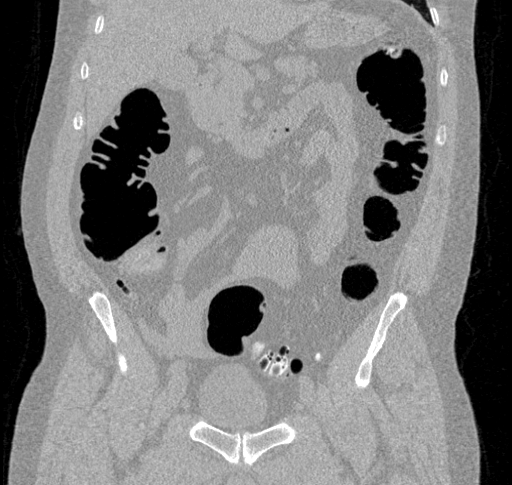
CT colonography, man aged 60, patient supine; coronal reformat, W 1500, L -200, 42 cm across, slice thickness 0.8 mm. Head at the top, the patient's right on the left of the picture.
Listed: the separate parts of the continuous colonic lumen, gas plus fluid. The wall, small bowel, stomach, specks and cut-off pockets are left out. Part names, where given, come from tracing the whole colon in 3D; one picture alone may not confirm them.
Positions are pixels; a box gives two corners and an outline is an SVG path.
The open lumen of the colon shows in 10 places.
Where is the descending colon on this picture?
On the patient's left, x1=357 y1=50 x2=425 y2=133, 4.1 cm wide, gas-filled, no fluid; descending colon near the sigmoid colon, on the patient's left, x1=364 y1=196 x2=399 y2=240, 2.6 cm wide, filled with gas; on the patient's left, outline M389 141H397L402 145L413 141L424 143L417 148L418 153L426 154L424 166L422 168L413 161L409 164L415 171L421 173L420 177L414 174L410 177L418 182L411 190L406 189L398 193L390 192L380 184L381 182L374 174L376 169L385 163L393 169L399 166L396 160L384 157L385 144Z, 2.0 cm wide, filled with gas.
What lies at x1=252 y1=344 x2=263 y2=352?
Sigmoid colon, 0.6 cm wide, fluid-filled, almost no gas, tagged (300 HU).
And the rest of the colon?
Ascending colon near the cecum, on the patient's right, outline M139 89L157 98L168 128L156 132L169 140L160 152L148 145L149 156L138 155L147 165H136L143 177L132 172L125 183L140 181L137 189L151 185L155 206L146 214L156 215L157 222L116 258L104 260L87 247L85 241L93 240L81 230V172L88 163L107 168L92 158L111 159L92 149L94 141L118 147L100 134L109 126L120 128L115 117L122 101Z, 5.2 cm wide, filled with gas.
Cecum, on the patient's right, x1=120 y1=255 x2=162 y2=278, 1.7 cm wide, fluid-filled, almost no gas, untagged (70 HU).
Sigmoid colon near the rectum, near the midline, x1=208 y1=286 x2=262 y2=354, 4.0 cm wide, gas-filled, no fluid.
Sigmoid colon, near the midline, outline M282 346L287 347V350L282 354L288 360L287 365L285 367V371L279 375H271L260 367L261 357L271 352L274 354H282Z, 1.8 cm wide, both gas and fluid.
Sigmoid colon, on the patient's left, x1=291 y1=360 x2=301 y2=372, 0.8 cm wide, filled with gas.
Junction of the sigmoid and descending colon, on the patient's left, x1=342 y1=265 x2=377 y2=299, 2.5 cm wide, gas-filled, no fluid.